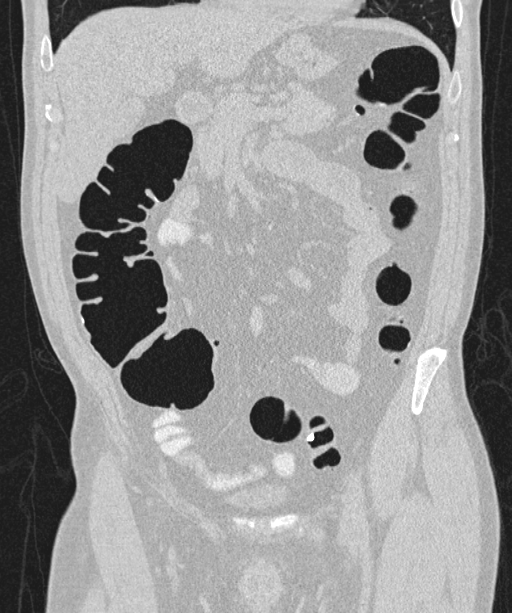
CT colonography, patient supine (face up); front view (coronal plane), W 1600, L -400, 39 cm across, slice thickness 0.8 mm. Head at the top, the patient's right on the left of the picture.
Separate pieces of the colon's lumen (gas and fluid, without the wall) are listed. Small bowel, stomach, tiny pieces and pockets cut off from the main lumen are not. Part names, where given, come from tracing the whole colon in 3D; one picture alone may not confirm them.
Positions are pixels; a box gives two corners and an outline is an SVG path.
Colon lumen: 14 pieces.
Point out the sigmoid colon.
Near the midline, x1=250 y1=396 x2=300 y2=441, 2.4 cm wide, gas only; on the patient's left, outline M327 428L331 429V439L323 444H318L315 447H312L309 441L314 440V433L322 432Z, 0.9 cm wide, gas-filled; some tagged residue lies along the wall; on the patient's left, x1=310 y1=416 x2=323 y2=427, 0.6 cm wide, filled with gas; on the patient's left, outline M331 448L336 450L338 453L339 461L337 464H326L318 468L314 464L315 459L327 452Z, 1.1 cm wide, gas only; on the patient's left, x1=379 y1=326 x2=409 y2=349, 1.8 cm wide, gas-filled, no fluid.
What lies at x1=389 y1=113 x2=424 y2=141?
Descending colon near the splenic flexure, 1.7 cm wide, filled with gas.
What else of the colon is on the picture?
Ascending colon near the cecum, on the patient's right, outline M135 227L143 228L145 238L138 243L146 248L138 254L123 255L122 260L128 268L140 260H153L159 266L166 301L155 310L158 314L165 312V317L112 367L91 343L92 336L81 313L83 305H98L103 298L81 300L76 289L80 282H94L99 276L96 272L75 276L73 259L76 255H99L96 250L76 247L77 239L85 232L109 238Z, 4.3 cm wide, gas only.
Ascending colon near the right colic (hepatic) flexure, on the patient's right, outline M169 119L188 127L191 147L180 178L172 179L173 189L167 199L159 200L146 187L143 192L153 204L150 208L140 202L136 205L144 211L143 220L118 217L117 222L127 225L112 230L86 226L80 216L81 197L92 182L110 195V190L97 179L103 167L114 171L107 162L110 152L121 144L129 146L138 131Z, 4.4 cm wide, gas only.
Cecum, on the patient's right, x1=121 y1=328 x2=213 y2=409, 4.9 cm wide, no fluid.
Splenic flexure, on the patient's left, x1=358 y1=46 x2=438 y2=103, 3.5 cm wide, filled with gas.
Descending colon, on the patient's left, x1=364 y1=130 x2=404 y2=168, 2.4 cm wide, gas only.
Junction of the sigmoid and descending colon, on the patient's left, x1=376 y1=265 x2=410 y2=305, 2.5 cm wide, no fluid.
Descending colon, on the patient's left, x1=390 y1=196 x2=415 y2=227, 1.7 cm wide, gas only.
Descending colon near the splenic flexure, on the patient's left, x1=403 y1=95 x2=439 y2=117, 1.7 cm wide, gas-filled, no fluid.